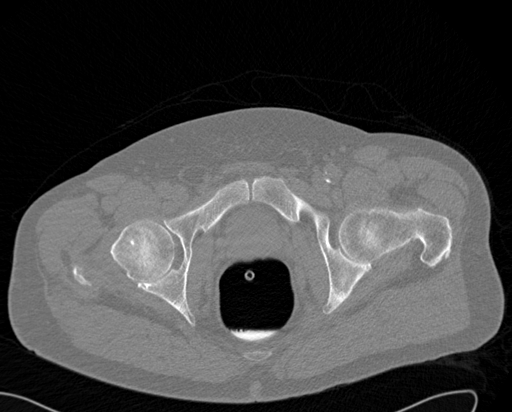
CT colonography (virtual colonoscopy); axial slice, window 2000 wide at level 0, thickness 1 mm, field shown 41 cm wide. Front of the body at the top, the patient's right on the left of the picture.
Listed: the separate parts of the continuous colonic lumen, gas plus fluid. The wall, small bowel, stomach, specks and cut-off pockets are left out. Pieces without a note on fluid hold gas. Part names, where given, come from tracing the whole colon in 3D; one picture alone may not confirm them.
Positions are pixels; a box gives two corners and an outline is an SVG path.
Position: supine (face up), as the fluid layers on the posterior side.
Level: about 16 cm below the top of the iliac crests. One piece of colon lumen.
1. Rectum, near the midline: x1=220 y1=260 x2=292 y2=340; 5.7 cm wide; about 10% fluid, tagged bright, near 800 HU, up to 10 mm deep, fluid at x1=229 y1=328 x2=279 y2=340.